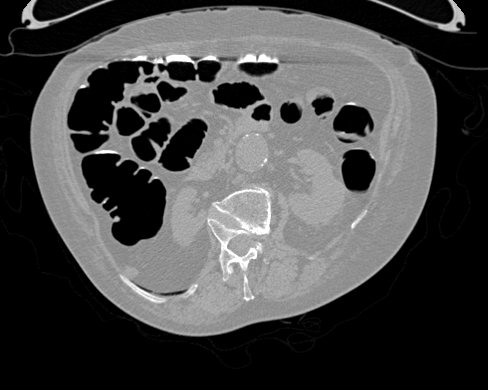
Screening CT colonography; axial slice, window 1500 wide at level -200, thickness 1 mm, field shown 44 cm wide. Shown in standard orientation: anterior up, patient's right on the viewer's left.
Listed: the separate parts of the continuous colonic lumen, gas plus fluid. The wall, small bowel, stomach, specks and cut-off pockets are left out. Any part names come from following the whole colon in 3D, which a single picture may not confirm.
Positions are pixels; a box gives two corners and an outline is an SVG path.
Position: prone (lying on the front), as the fluid layers on the front side.
The slice lies about 8 cm above the iliac crests. Colon lumen: 5 pieces.
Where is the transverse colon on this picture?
On the patient's right, outline M171 54L188 56L194 61L195 70L202 58L214 56L219 68L208 81L200 79L197 72L194 79L172 78L167 69L160 70L156 63L147 74L139 65L135 81L122 84V98L110 101L113 106L111 123L101 121L107 129L97 133L107 138L93 149L78 150L71 135L92 132L70 128L68 114L77 92L83 85L90 86L89 76L126 58L145 56L155 60Z, 3.3 cm wide, 10% of it is fluid, tagged (750 HU), fluid at x1=128 y1=54 x2=194 y2=66 and x1=202 y1=56 x2=216 y2=62; near the midline, x1=238 y1=54 x2=277 y2=74, 1.6 cm wide, fluid fills about 45%, tagged (740 HU), up to 10 mm deep, fluid at x1=238 y1=54 x2=277 y2=64; splenic flexure running into the transverse colon, on the patient's left, x1=334 y1=106 x2=372 y2=135, 2.5 cm wide, gas, with bright residue at its wall.
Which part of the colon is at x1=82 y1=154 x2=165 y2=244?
Right colic (hepatic) flexure, 4.1 cm wide, gas, with bright residue at its wall.
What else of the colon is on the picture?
Descending colon near the splenic flexure, on the patient's left, x1=342 y1=150 x2=374 y2=190, 2.9 cm wide, gas only.